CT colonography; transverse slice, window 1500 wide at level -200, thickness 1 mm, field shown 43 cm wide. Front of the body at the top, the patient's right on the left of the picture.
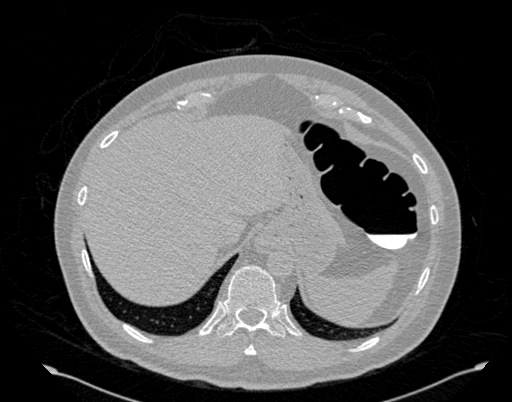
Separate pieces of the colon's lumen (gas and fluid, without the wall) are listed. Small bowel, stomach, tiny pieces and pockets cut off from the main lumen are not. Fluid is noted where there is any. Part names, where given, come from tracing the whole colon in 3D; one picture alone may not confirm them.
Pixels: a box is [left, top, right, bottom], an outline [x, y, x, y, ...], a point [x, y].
The fluid lies against the posterior wall of the bowel, so the patient is supine.
The slice lies about 21 cm above the top of the iliac crests. The open lumen of the colon shows in one place.
Splenic flexure running into the transverse colon, on the patient's left, at outline [315, 124, 333, 130, 341, 140, 361, 150, 365, 156, 359, 167, 368, 159, 375, 160, 387, 169, 383, 181, 393, 173, 405, 182, 407, 189, 400, 195, 411, 193, 415, 199, 407, 209, 415, 213, 416, 230, 402, 246, 387, 248, 374, 242, 363, 227, 344, 213, 341, 203, 334, 203, 324, 193, 321, 177, 334, 165, 320, 170, 314, 154, 323, 143, 309, 149, 304, 141]: 4.3 cm wide, fluid fills about 5%, tagged (920 HU), up to 14 mm deep, fluid at [368, 232, 415, 248].